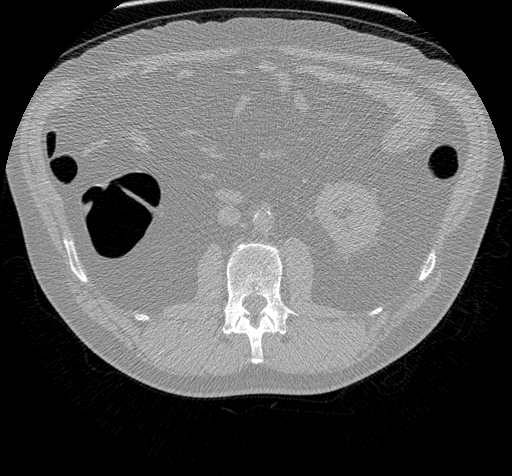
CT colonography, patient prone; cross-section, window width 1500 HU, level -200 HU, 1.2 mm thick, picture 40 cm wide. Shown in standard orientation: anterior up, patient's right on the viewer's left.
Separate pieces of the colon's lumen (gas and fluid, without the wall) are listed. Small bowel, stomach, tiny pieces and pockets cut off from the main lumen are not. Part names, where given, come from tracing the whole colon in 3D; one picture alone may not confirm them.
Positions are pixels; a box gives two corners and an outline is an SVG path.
Level: about 8 cm above the iliac crests. Colon lumen: 2 pieces.
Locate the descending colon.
On the patient's left, x1=430 y1=146 x2=457 y2=178, 1.9 cm wide, gas only.
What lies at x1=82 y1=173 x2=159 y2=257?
Ascending colon, 4.4 cm wide, no fluid.